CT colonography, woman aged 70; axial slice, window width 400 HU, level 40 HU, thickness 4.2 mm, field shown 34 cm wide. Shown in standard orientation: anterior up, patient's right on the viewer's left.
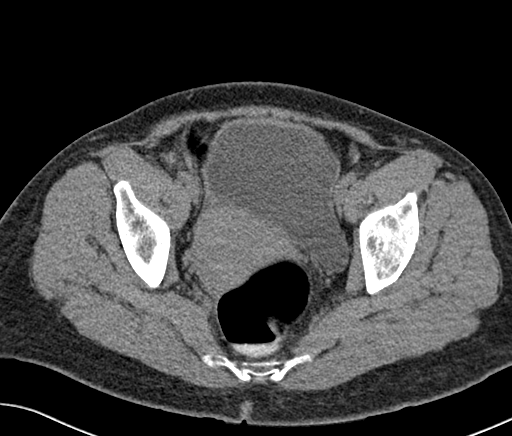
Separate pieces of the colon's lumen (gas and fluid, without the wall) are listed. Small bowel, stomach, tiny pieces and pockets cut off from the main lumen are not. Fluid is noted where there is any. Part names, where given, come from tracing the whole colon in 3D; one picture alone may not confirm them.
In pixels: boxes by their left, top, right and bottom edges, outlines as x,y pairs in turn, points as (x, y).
The fluid lies against the back wall of the bowel, so the patient is supine (lying on the back).
Level: about 10 cm below the top of the iliac crests. The open lumen of the colon shows in one place.
Rectum near the sigmoid colon, near the midline, at outline (282,267,296,271,302,278,305,285,303,300,292,310,284,311,263,298,257,313,273,337,268,340,274,344,272,349,252,355,236,351,230,346,230,339,222,326,220,302,229,294,250,289,256,278): 2.6 cm wide, about 15% fluid, near 140 HU, up to 11 mm deep, fluid at (l=229, t=339, r=274, b=355).